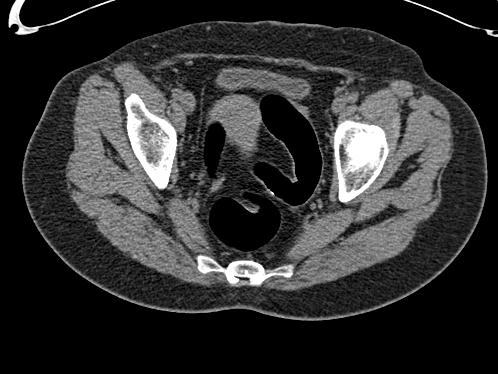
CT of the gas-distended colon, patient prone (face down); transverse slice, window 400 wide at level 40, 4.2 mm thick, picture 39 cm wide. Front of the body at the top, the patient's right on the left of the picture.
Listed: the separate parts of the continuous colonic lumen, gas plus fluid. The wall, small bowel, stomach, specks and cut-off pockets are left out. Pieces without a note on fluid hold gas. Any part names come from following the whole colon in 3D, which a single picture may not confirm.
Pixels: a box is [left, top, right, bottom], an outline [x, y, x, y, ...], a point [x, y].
The slice lies about 10 cm below the iliac crests. The open lumen of the colon shows in 3 places.
| Part | Side | Place | Width |
| --- | --- | --- | --- |
| sigmoid colon | on the patient's right | [208, 129, 221, 159] | 1.0 cm |
| upper rectum or lowest sigmoid colon | near the midline | [212, 200, 277, 249] | 2.8 cm |
| sigmoid colon | on the patient's left | outline [269, 97, 284, 100, 306, 121, 315, 138, 320, 157, 319, 172, 310, 194, 299, 203, 292, 203, 276, 193, 259, 173, 259, 168, 266, 166, 291, 184, 299, 181, 292, 152, 264, 120, 263, 102] | 2.4 cm |
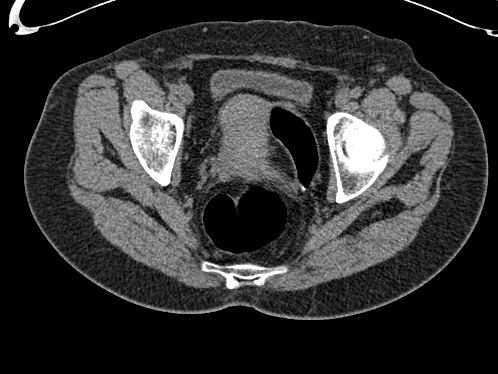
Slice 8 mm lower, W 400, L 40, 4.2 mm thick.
3 separate pieces of colon lumen.
| Part | Side | Place | Width |
| --- | --- | --- | --- |
| upper rectum or lowest sigmoid colon | near the midline | [205, 196, 235, 250] | 2.3 cm |
| rectum near the sigmoid colon | near the midline | [242, 196, 278, 236] | 2.4 cm |
| sigmoid colon | on the patient's left | outline [278, 112, 296, 118, 310, 133, 315, 149, 315, 164, 306, 179, 302, 177, 290, 149, 274, 133, 273, 118] | 2.1 cm |
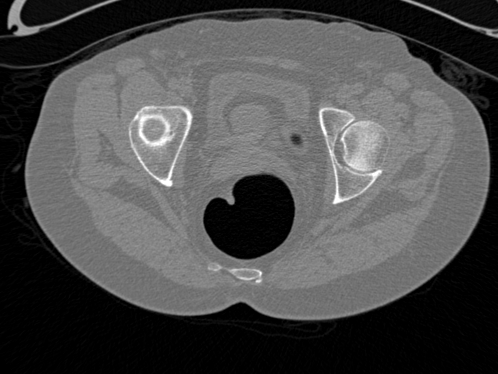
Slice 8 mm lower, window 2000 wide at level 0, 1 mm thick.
One piece of colon lumen.
| Part | Side | Place | Width |
| --- | --- | --- | --- |
| rectum near the sigmoid colon | across the midline | [204, 175, 294, 258] | 4.8 cm |